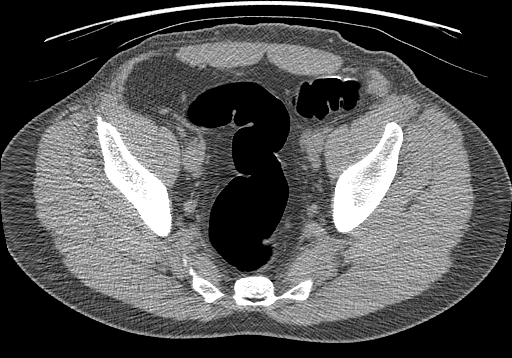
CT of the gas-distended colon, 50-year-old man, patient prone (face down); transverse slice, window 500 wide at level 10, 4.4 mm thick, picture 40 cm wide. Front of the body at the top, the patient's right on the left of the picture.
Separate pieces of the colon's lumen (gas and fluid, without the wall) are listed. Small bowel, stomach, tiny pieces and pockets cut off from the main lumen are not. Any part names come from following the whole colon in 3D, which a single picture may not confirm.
In pixels: boxes by their left, top, right and bottom edges, outlines as x,y pairs in turn, points as (x, y).
Height: about 11 cm below the iliac crests. Colon lumen: 2 pieces.
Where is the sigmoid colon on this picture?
Stretch from the rectum to the sigmoid colon, near the midline, outline (240,83,263,89,281,103,288,117,284,141,271,151,279,163,287,196,274,228,268,234,259,234,259,243,268,254,265,260,250,269,241,268,223,255,211,238,210,221,214,204,226,187,239,177,251,179,249,172,237,168,233,139,238,131,255,123,250,120,237,124,235,107,230,110,228,121,214,126,194,121,190,115,192,106,204,94), 4.5 cm wide, filled with gas; on the patient's left, outline (335,76,340,78,342,84,346,82,344,78,349,78,350,82,356,84,354,104,346,108,345,97,341,93,337,96,337,107,335,109,331,107,331,102,327,97,324,100,327,111,321,117,313,112,310,115,303,115,297,107,304,85,306,84,309,87,317,80,333,79), 2.0 cm wide, no fluid.
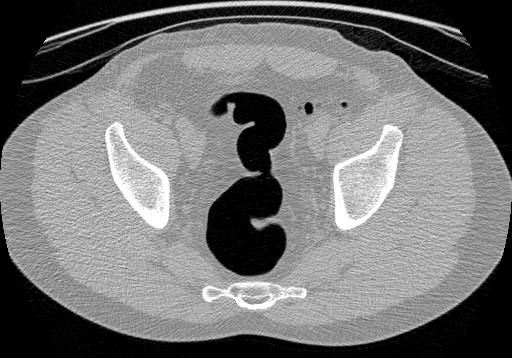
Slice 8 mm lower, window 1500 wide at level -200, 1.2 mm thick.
Colon lumen: one piece.
1. Stretch from the rectum to the sigmoid colon, near the midline: outline (233,93,269,97,281,108,285,123,281,139,267,150,269,174,281,189,280,204,275,213,249,217,256,231,279,226,284,233,284,248,269,270,254,274,240,274,225,266,210,249,206,234,214,202,240,179,263,173,247,168,238,154,239,136,255,121,236,122,233,101,227,101,226,110,221,113,213,110,222,98); 3.7 cm wide; gas only.
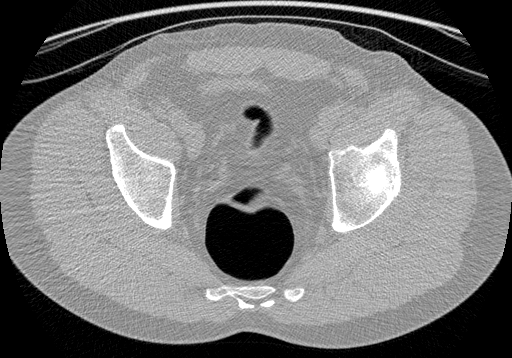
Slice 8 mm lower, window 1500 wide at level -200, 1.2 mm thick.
The open lumen of the colon shows in 3 places.
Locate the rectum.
Near the midline, (l=206, t=205, r=293, b=279), 5.0 cm wide, no fluid; rectum near the sigmoid colon, near the midline, (l=234, t=189, r=257, b=202), 0.7 cm wide, gas only.
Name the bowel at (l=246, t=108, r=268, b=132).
Sigmoid colon, 0.8 cm wide, gas-filled, no fluid.